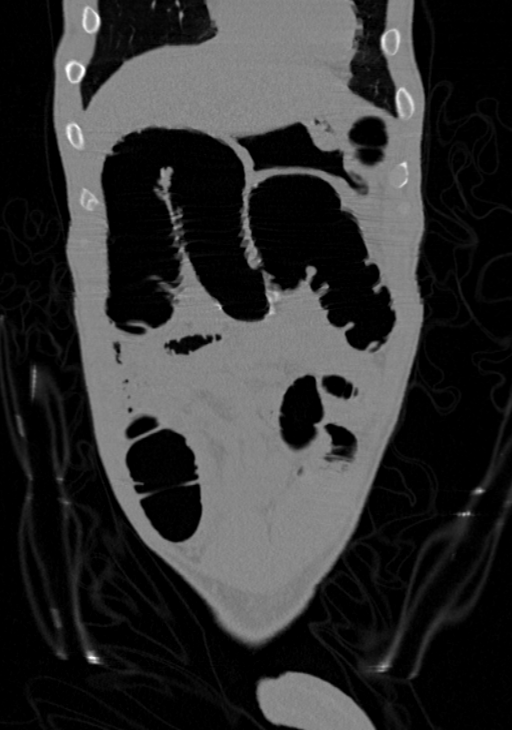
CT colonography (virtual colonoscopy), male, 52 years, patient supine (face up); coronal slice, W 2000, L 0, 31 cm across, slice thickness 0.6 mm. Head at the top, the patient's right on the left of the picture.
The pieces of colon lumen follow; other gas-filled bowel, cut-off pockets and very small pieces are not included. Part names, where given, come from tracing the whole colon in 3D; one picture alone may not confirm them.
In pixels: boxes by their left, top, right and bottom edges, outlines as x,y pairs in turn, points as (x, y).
The open lumen of the colon shows in 6 places.
1. Transverse colon running into the ascending colon, across the midline: outline (148,129,206,134,240,160,244,184,237,236,252,270,264,265,250,223,252,190,273,176,288,175,317,177,331,186,338,209,358,228,364,265,378,270,371,290,377,295,385,287,389,295,394,320,384,341,352,346,346,331,355,323,338,326,329,320,328,305,320,299,330,285,324,281,313,290,314,265,306,265,305,277,280,294,273,292,281,285,261,269,268,308,262,317,244,320,225,312,200,281,185,249,189,242,179,243,186,231,183,209,174,210,168,191,171,166,159,168,161,187,152,189,168,211,170,245,177,248,178,273,169,282,176,286,159,281,156,289,168,293,171,312,157,326,134,318,125,322,141,327,141,333,117,326,107,314,110,229,102,173,107,156,119,153,114,146); 5.5 cm wide; gas-filled; some tagged residue lies along the wall.
2. Cecum near the ascending colon, on the patient's right: (l=127, t=417, r=155, b=437); 0.8 cm wide; filled with gas.
3. Cecum, on the patient's right: (l=127, t=430, r=200, b=541); 3.4 cm wide; gas-filled, no fluid.
4. Sigmoid colon, on the patient's left: (l=280, t=375, r=321, b=447); 2.3 cm wide; gas-filled, no fluid.
5. Sigmoid colon, on the patient's left: outline (332,375,334,375,335,377,342,378,346,383,349,383,351,385,351,390,348,397,344,397,342,394,337,395,332,393,323,384,324,378,331,377); 1.0 cm wide; no fluid.
6. Left colic (splenic) flexure running into the transverse colon, on the patient's left: (l=350, t=117, r=385, b=163); 1.7 cm wide; no fluid.